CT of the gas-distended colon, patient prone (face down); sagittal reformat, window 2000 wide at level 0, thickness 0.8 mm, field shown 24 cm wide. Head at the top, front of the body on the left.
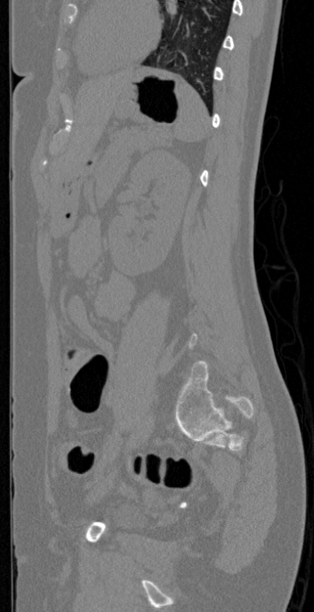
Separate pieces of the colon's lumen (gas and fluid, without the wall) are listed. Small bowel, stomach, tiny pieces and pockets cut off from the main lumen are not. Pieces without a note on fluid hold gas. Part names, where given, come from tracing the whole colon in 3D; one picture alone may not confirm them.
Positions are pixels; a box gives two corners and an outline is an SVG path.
The plane lies 5 cm left of the midline. The open lumen of the colon shows in 4 places.
Sigmoid colon at x1=68 y1=447 x2=93 y2=473: 1.4 cm wide. Transverse colon at x1=71 y1=355 x2=107 y2=411: 2.4 cm wide. Sigmoid colon at x1=147 y1=454 x2=159 y2=482: 0.9 cm wide. Sigmoid colon at x1=165 y1=458 x2=190 y2=486: 1.8 cm wide.